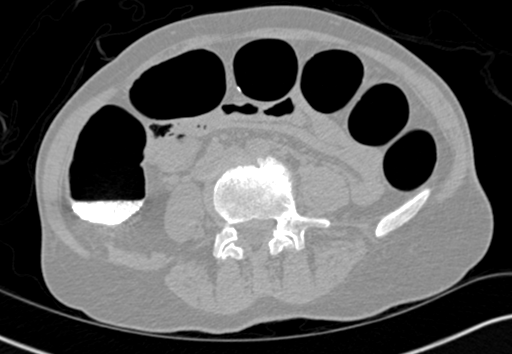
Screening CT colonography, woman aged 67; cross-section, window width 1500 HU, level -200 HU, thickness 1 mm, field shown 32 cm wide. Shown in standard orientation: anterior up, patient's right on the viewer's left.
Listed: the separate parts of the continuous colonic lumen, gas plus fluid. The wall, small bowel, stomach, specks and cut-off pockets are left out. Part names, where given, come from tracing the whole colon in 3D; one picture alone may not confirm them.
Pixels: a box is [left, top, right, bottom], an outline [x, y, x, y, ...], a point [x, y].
Patient supine (lying on the back): fluid settles along the posterior wall.
Height: at the top of the iliac crests. Colon lumen: 6 pieces.
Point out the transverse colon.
On the patient's right, [130, 50, 225, 118], 3.9 cm wide, no fluid; near the midline, [234, 39, 297, 100], 3.8 cm wide, filled with gas; on the patient's left, [301, 50, 362, 112], 3.5 cm wide, gas only; on the patient's left, [349, 84, 408, 145], 3.1 cm wide, filled with gas.
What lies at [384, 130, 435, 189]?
Descending colon near the sigmoid colon, 3.0 cm wide, gas only.
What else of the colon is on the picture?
Ascending colon near the cecum, on the patient's right, [70, 105, 145, 224], 4.6 cm wide, about 20% fluid, tagged (1390 HU), up to 17 mm deep, fluid at [73, 198, 142, 224].